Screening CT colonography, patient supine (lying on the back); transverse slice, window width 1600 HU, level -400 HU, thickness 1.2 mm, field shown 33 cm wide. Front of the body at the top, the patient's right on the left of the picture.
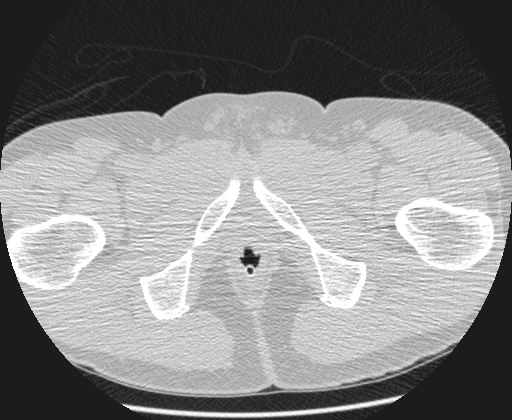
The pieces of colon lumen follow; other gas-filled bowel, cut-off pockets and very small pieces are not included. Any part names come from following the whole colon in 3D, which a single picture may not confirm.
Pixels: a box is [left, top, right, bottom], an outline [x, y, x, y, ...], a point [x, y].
Level: about 21 cm below the top of the iliac crests. Colon lumen: one piece.
1. Rectum, near the midline: [241, 250, 258, 266]; 0.7 cm wide; gas-filled, no fluid.